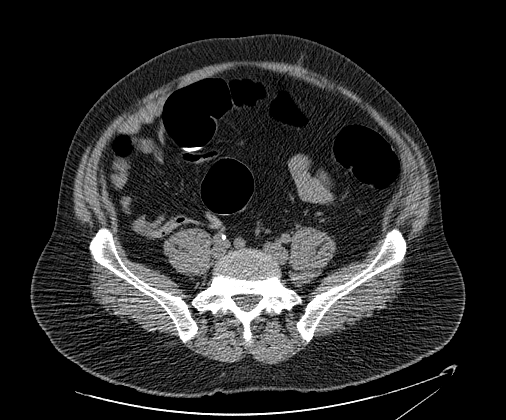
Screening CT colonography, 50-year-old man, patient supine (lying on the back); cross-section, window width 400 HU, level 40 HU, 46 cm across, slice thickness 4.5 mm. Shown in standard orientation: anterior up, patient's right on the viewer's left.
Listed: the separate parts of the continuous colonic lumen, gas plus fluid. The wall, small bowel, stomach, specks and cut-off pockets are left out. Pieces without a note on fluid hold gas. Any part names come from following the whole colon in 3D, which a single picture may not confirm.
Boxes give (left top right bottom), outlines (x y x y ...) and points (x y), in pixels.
Height: about 3 cm below the top of the iliac crests. The open lumen of the colon shows in 5 places.
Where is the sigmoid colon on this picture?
On the patient's right, (164 80 229 146), 3.8 cm wide, gas-filled; some tagged residue lies along the wall; near the midline, (202 160 252 212), 4.3 cm wide; near the midline, (232 83 254 101), 0.9 cm wide; on the patient's left, (276 103 289 116), 0.9 cm wide; on the patient's left, (335 126 396 185), 3.6 cm wide.